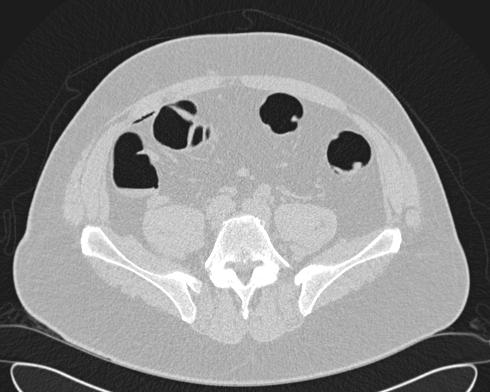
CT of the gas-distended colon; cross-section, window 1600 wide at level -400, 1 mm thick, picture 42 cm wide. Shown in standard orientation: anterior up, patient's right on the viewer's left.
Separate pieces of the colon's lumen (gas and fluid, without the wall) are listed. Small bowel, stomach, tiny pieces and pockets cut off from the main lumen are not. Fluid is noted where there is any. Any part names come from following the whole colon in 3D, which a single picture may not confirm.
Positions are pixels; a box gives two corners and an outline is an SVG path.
Position: supine, as the fluid layers on the back side.
Height: about 3 cm below the top of the iliac crests. Colon lumen: 6 pieces.
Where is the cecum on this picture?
On the patient's right, x1=114 y1=133 x2=157 y2=197, 3.5 cm wide, about 15% fluid, untagged (30 HU), up to 10 mm deep, fluid at x1=116 y1=186 x2=157 y2=197.
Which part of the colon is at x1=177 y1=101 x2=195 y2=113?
Sigmoid colon, 0.7 cm wide.
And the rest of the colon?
Sigmoid colon, on the patient's right, x1=154 y1=106 x2=191 y2=148, 2.7 cm wide.
Sigmoid colon, on the patient's right, x1=192 y1=127 x2=201 y2=144, 0.7 cm wide.
Sigmoid colon, on the patient's left, x1=260 y1=93 x2=302 y2=133, 2.6 cm wide.
Junction of the sigmoid and descending colon, on the patient's left, x1=327 y1=131 x2=370 y2=169, 2.5 cm wide.